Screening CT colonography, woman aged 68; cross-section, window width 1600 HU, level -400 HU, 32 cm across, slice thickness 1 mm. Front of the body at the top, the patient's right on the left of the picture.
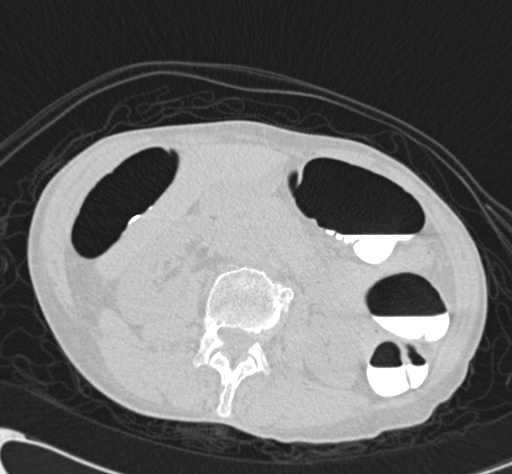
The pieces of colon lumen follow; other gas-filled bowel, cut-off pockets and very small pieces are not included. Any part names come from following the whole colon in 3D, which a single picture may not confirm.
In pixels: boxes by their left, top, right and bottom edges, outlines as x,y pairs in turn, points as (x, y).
Patient supine (face up): fluid settles along the back wall.
Height: about 5 cm above the top of the iliac crests. 5 separate pieces of colon lumen.
| Part | Side | Place | Width | Content |
| --- | --- | --- | --- | --- |
| hepatic flexure | on the patient's right | outline (151,148,176,154,171,181,142,212,128,219,117,239,105,250,93,257,80,254,73,244,72,231,89,193,125,160) | 3.1 cm | gas, with bright residue at its wall |
| transverse colon | on the patient's left | outline (319,158,344,162,394,183,419,205,422,226,413,236,397,240,381,262,370,264,361,259,352,242,328,233,326,227,302,211,293,195,290,177,296,174,298,187,305,166) | 4.6 cm | fluid fills about 15%, contrast-tagged, about 1110 HU, fluid at outline (327,228,342,234,414,233,414,235,406,239,397,240,384,260,376,264,370,264,358,256,352,242,346,242,328,233,326,231) |
| transverse colon | on the patient's left | (l=367, t=274, r=447, b=340) | 3.9 cm | about 40% fluid, tagged (1020 HU), up to 19 mm deep, fluid at (l=373, t=311, r=447, b=340) |
| descending colon | on the patient's left | (l=370, t=343, r=403, b=395) | 2.1 cm | 65% of it is fluid, contrast-tagged, about 1080 HU, up to 20 mm deep, fluid at (l=370, t=364, r=403, b=395) |
| descending colon | on the patient's left | (l=409, t=347, r=426, b=387) | 1.1 cm | about 70% fluid, tagged bright, near 1100 HU, up to 16 mm deep, fluid at (l=410, t=363, r=426, b=387) |